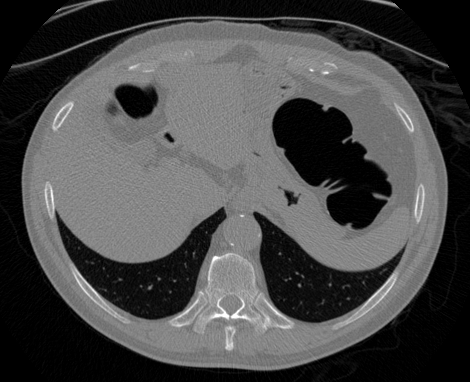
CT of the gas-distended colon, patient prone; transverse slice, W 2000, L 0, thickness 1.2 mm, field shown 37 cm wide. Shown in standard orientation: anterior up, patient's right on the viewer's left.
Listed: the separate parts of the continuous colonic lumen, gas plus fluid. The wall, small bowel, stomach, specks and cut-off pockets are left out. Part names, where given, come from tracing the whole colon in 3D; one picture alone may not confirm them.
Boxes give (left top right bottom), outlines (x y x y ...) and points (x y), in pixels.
The slice lies about 19 cm above the iliac crests. Colon lumen: 2 pieces.
Colon, on the patient's right, at (116 86 156 117): 2.1 cm wide, filled with gas. Colon, on the patient's left, at outline (298 98 321 105 324 112 334 108 343 113 351 133 341 143 351 139 351 143 359 144 365 150 362 158 385 174 390 193 371 192 375 199 386 201 367 225 354 227 350 221 336 221 328 209 327 198 348 185 333 188 342 179 339 178 325 186 330 177 317 185 310 184 288 159 286 149 277 144 273 131 275 114 285 103): 4.5 cm wide, gas only.